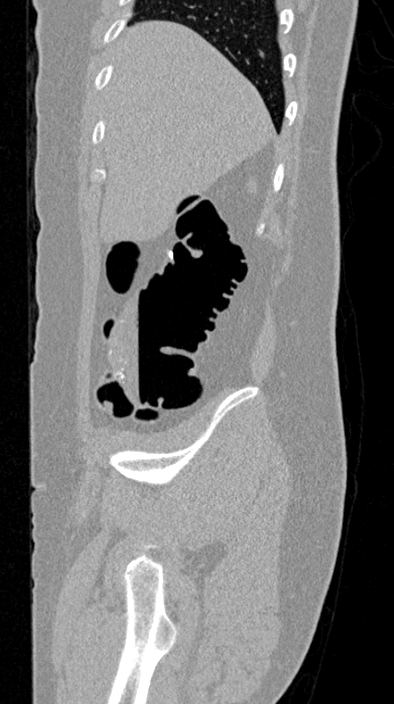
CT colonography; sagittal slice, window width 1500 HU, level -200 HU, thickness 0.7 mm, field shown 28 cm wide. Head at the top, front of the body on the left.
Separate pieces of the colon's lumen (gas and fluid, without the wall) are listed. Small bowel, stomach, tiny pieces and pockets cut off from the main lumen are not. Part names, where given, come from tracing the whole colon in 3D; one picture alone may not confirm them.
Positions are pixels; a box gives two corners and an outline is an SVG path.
Position: prone, as the fluid layers on the front side.
The plane lies 9 cm right of the midline. 3 separate pieces of colon lumen.
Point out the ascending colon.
Stretch from the ascending colon to the cecum, outline M203 200L240 248L246 272L240 281L230 280L236 285L229 287L232 294L221 293L227 306L211 308L215 316L207 319L214 327L203 330L205 338L193 352L170 345L158 349L190 359L186 374L198 379L200 394L178 407H163L162 396L157 405L142 403L109 362L111 334L126 301L174 265L176 243L195 259L203 254L187 242L192 231L181 238L176 231L179 217Z, 4.9 cm wide, fluid fills about 15%, untagged (30 HU), up to 23 mm deep, fluid at x1=107 y1=292 x2=139 y2=394; x1=177 y1=196 x2=197 y2=212, 0.5 cm wide, no fluid.
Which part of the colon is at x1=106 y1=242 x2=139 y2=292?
Transverse colon, 2.1 cm wide, filled with gas.